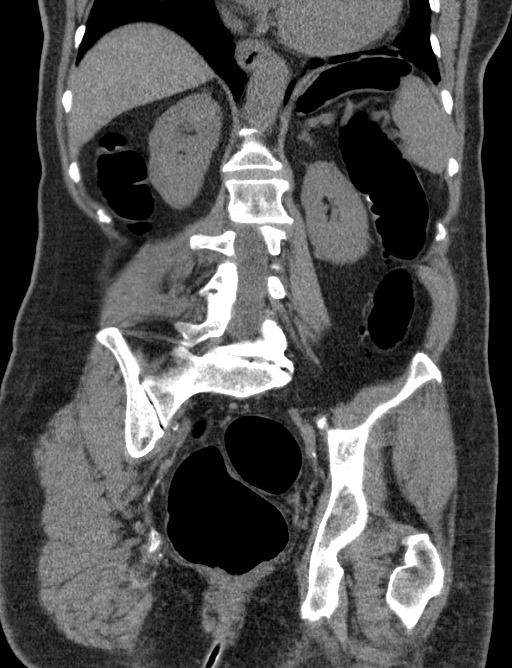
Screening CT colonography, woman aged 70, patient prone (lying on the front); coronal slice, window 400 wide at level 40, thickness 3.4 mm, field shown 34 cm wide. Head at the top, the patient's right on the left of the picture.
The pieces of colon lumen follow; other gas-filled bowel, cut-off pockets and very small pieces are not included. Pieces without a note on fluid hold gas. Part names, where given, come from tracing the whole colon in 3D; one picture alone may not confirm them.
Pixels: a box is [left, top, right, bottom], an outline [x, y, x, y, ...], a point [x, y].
5 separate pieces of colon lumen.
1. Hepatic flexure running into the ascending colon, on the patient's right: [101, 152, 150, 217]; 2.1 cm wide.
2. Rectum: [169, 450, 286, 572]; 5.8 cm wide.
3. Rectosigmoid region, near the midline: [226, 418, 299, 490]; 4.1 cm wide.
4. Descending colon, on the patient's left: outline [357, 128, 371, 129, 380, 135, 408, 166, 422, 193, 426, 210, 422, 239, 410, 254, 387, 253, 390, 249, 378, 227, 382, 215, 373, 210, 375, 201, 371, 193, 353, 181, 344, 148, 345, 135]; 3.4 cm wide.
5. Descending colon, on the patient's left: [372, 275, 411, 343]; 2.3 cm wide.